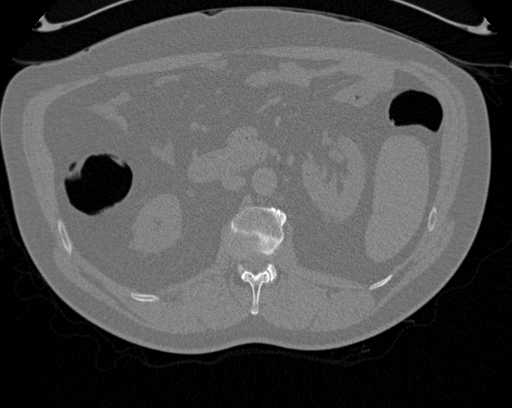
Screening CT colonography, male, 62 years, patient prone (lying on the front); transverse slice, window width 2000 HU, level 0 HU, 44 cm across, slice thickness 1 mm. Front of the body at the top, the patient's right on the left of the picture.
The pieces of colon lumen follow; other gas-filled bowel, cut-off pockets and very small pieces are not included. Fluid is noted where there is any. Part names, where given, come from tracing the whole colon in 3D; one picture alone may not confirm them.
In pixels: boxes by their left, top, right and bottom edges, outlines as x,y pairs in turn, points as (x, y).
Height: about 9 cm above the top of the iliac crests. 2 separate pieces of colon lumen.
1. Colonic loop, on the patient's right: (l=65, t=155, r=131, b=213); 3.9 cm wide.
2. Colonic loop, on the patient's left: (l=389, t=90, r=441, b=130); 2.8 cm wide.